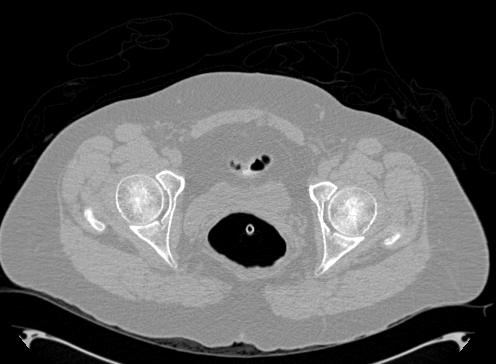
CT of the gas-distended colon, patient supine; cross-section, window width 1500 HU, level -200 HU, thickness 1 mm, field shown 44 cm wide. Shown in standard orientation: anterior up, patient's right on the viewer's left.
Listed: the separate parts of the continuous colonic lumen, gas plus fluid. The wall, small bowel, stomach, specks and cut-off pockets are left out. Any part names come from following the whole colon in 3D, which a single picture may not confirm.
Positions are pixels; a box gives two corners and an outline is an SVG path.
Level: about 14 cm below the top of the iliac crests. Colon lumen: 2 pieces.
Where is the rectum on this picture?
Near the midline, x1=208 y1=213 x2=285 y2=266, 4.2 cm wide, gas-filled, no fluid.
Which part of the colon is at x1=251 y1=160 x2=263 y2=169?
Sigmoid colon, 0.7 cm wide, gas-filled; some tagged residue lies along the wall.